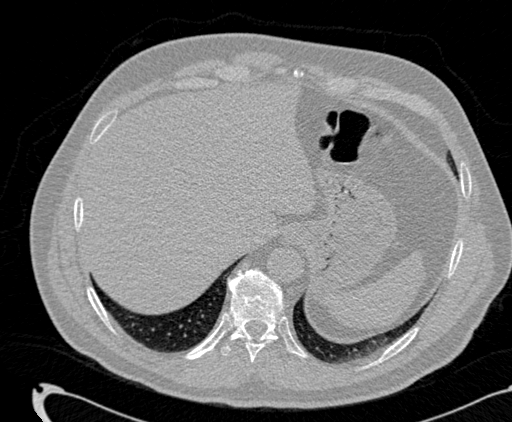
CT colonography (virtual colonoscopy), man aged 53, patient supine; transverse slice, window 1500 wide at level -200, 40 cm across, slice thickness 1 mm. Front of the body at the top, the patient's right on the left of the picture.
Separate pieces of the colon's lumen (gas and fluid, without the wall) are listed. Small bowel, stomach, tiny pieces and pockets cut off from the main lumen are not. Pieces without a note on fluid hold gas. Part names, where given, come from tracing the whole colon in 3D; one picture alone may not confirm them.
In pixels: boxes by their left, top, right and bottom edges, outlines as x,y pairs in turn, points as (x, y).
Level: about 23 cm above the top of the iliac crests. Colon lumen: 2 pieces.
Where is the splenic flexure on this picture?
On the patient's left, outline (346,110,361,114,367,119,368,124,356,147,355,159,340,161,331,156,331,150,334,149,335,145,334,138,330,139,326,147,321,142,323,141,323,137,333,137,339,133,340,115), 2.0 cm wide; on the patient's left, (l=327, t=112, r=336, b=128), 0.6 cm wide.